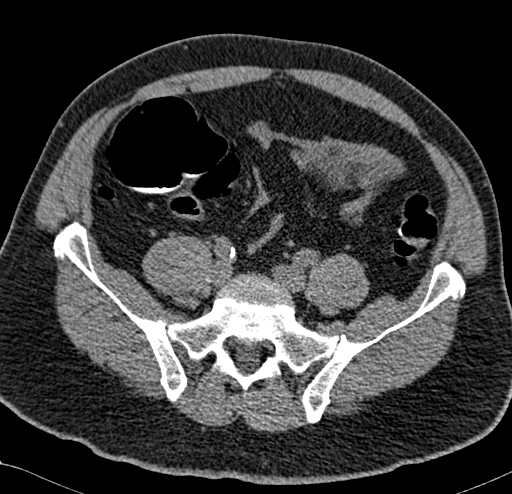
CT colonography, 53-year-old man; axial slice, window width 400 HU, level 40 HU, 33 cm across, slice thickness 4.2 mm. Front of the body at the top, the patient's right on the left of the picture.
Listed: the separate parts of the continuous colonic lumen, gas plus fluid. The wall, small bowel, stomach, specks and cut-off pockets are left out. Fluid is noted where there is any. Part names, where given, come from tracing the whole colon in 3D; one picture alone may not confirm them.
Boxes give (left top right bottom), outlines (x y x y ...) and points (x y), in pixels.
Position: supine, as the fluid layers on the back side.
Height: about 4 cm below the top of the iliac crests. 4 separate pieces of colon lumen.
| Part | Side | Place | Width | Content |
| --- | --- | --- | --- | --- |
| cecum near the ascending colon | on the patient's right | (114 98 225 192) | 4.4 cm | 5% of it is fluid, contrast-tagged, about 340 HU, up to 6 mm deep, fluid at (132 183 176 192) |
| cecum | on the patient's right | outline (229 157 232 158 236 163 234 177 232 177 227 182 224 181 224 184 221 183 219 185 221 187 218 189 213 189 207 193 202 192 200 189 200 184 203 178 215 171) | 1.1 cm | gas |
| junction of the sigmoid and descending colon | on the patient's left | (395 242 412 253) | 0.7 cm | gas |
| junction of the sigmoid and descending colon | on the patient's left | outline (417 196 423 197 425 203 423 205 417 206 414 209 420 209 427 216 432 218 429 218 426 221 426 224 429 228 435 229 433 235 430 237 424 234 417 234 412 231 403 230 404 226 410 227 413 224 410 220 410 217 408 216 408 213 414 208 408 207 408 201) | 1.1 cm | gas |